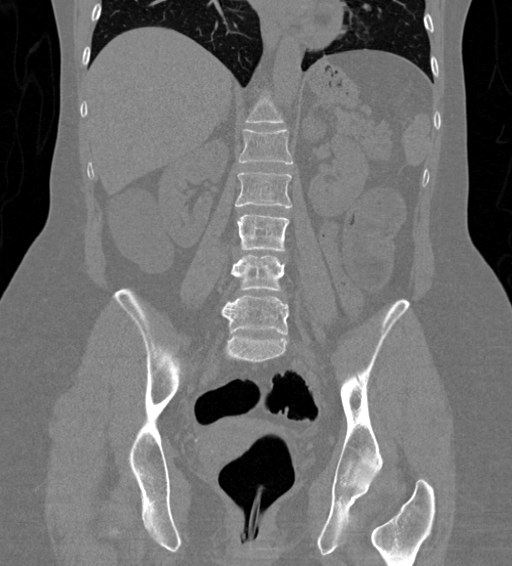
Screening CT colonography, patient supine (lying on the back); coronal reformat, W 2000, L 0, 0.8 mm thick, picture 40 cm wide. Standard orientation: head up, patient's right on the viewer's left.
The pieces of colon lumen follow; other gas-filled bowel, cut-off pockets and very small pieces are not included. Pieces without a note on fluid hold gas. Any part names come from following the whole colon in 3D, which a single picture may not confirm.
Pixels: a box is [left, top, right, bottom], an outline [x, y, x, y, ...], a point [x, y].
The open lumen of the colon shows in 5 places.
1. Hepatic flexure running into the ascending colon, on the patient's right: [107, 188, 174, 273]; 4.0 cm wide; filled with fluid, untagged (20 HU).
2. Sigmoid colon, near the midline: outline [234, 380, 242, 382, 247, 380, 253, 383, 259, 393, 256, 402, 240, 414, 225, 415, 209, 423, 200, 423, 195, 414, 197, 400, 205, 393, 223, 387]; 2.5 cm wide.
3. Rectum, near the midline: outline [264, 437, 278, 438, 284, 443, 293, 470, 293, 482, 263, 510, 260, 509, 261, 497, 266, 487, 258, 484, 247, 527, 244, 509, 220, 485, 219, 475, 223, 468]; 3.5 cm wide.
4. Sigmoid colon, on the patient's left: outline [287, 372, 294, 373, 304, 382, 317, 409, 313, 419, 305, 416, 301, 419, 289, 418, 288, 405, 283, 407, 283, 412, 281, 408, 273, 412, 266, 403, 274, 386, 273, 379, 278, 375, 283, 378]; 2.3 cm wide.
5. Descending colon, on the patient's left: [346, 190, 404, 288]; 3.4 cm wide; filled with fluid, not tagged, about 0 HU.